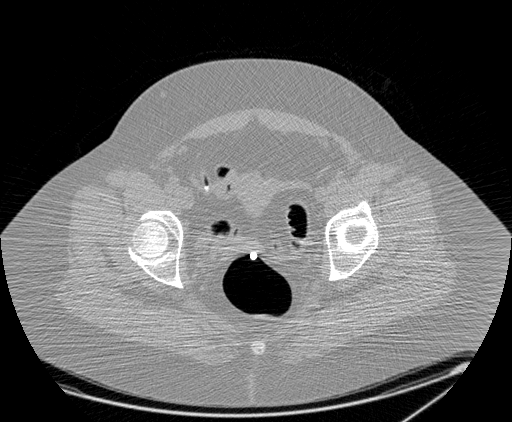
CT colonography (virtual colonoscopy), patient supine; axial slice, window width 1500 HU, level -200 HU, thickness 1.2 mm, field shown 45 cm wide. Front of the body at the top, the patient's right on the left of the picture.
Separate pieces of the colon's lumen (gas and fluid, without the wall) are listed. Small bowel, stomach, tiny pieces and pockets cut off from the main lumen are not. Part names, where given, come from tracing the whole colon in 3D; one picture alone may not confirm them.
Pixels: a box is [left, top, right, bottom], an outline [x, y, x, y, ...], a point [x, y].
Height: about 13 cm below the top of the iliac crests. 3 separate pieces of colon lumen.
| Part | Side | Place | Width | Content |
| --- | --- | --- | --- | --- |
| sigmoid colon | on the patient's right | [213, 221, 228, 231] | 0.6 cm | no fluid |
| rectum | near the midline | [223, 254, 290, 314] | 4.4 cm | gas-filled; some tagged residue lies along the wall |
| sigmoid colon | on the patient's left | [288, 205, 305, 236] | 1.4 cm | gas-filled, no fluid |